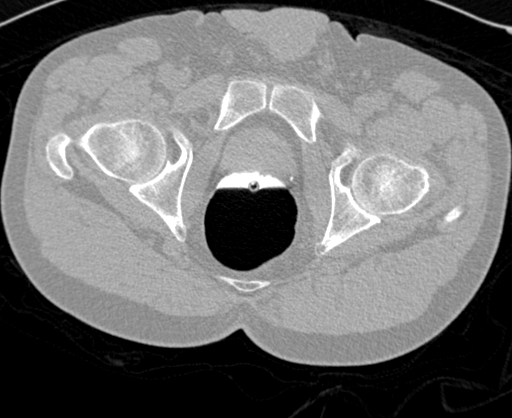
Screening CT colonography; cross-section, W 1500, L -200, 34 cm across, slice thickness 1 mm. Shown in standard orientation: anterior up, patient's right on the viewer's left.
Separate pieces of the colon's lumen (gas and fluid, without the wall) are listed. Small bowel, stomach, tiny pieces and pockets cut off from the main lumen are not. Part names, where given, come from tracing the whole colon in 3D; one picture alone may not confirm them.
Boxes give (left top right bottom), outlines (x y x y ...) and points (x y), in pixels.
Position: prone (lying on the front), as the fluid layers on the anterior side.
Level: about 15 cm below the top of the iliac crests. One piece of colon lumen.
1. Rectum, near the midline: (205 172 296 269); 4.9 cm wide; 15% of it is fluid, tagged bright, near 1020 HU, up to 13 mm deep, fluid at (216 172 249 190) and (256 173 286 191).
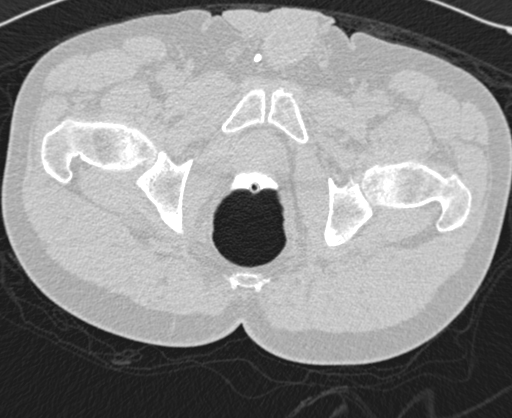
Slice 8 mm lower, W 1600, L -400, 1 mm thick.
Colon lumen: one piece.
1. Rectum, near the midline: (213 172 285 265); 4.4 cm wide; 10% of it is fluid, tagged bright, near 1080 HU, up to 13 mm deep, fluid at (232 172 249 191) and (258 172 277 191).